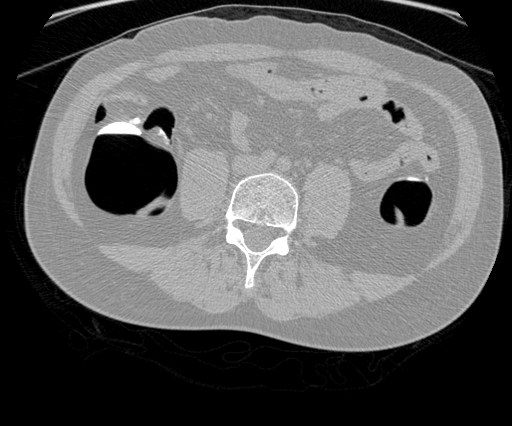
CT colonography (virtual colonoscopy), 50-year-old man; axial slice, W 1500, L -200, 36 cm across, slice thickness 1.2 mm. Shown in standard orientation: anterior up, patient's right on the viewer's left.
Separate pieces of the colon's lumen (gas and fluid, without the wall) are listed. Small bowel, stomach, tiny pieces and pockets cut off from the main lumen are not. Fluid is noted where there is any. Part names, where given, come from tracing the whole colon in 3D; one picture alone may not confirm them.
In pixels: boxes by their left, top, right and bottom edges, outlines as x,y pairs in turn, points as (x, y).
Position: prone (face down), as the fluid layers on the anterior side.
Height: about 1 cm above the iliac crests. The open lumen of the colon shows in 2 places.
1. Loop of colon, on the patient's right: (l=85, t=119, r=176, b=213); 5.1 cm wide; about 10% fluid, tagged (1480 HU), up to 12 mm deep, fluid at (l=99, t=119, r=140, b=136).
2. Loop of colon, on the patient's left: (l=381, t=177, r=431, b=225); 2.5 cm wide; about 5% fluid, tagged bright, near 310 HU, up to 4 mm deep, fluid at (l=402, t=177, r=422, b=182).